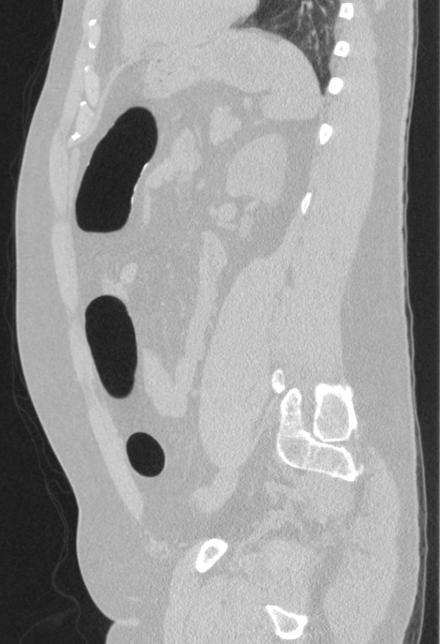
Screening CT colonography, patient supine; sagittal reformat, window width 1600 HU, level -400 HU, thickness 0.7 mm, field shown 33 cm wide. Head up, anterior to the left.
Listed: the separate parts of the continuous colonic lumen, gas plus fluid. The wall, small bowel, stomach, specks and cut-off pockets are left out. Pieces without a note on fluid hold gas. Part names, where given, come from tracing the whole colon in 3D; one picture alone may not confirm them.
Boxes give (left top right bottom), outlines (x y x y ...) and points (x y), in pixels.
The plane lies 5 cm left of the midline. The open lumen of the colon shows in 3 places.
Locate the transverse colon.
Outline (132 108 142 108 150 114 156 138 153 151 133 184 127 217 116 229 84 229 78 223 76 203 86 170 100 141), 3.9 cm wide.
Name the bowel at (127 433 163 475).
Sigmoid colon, 2.5 cm wide.
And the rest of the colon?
Sigmoid colon, (86 296 136 397), 3.5 cm wide.